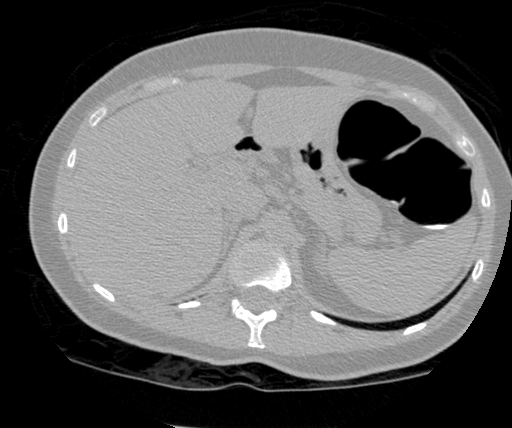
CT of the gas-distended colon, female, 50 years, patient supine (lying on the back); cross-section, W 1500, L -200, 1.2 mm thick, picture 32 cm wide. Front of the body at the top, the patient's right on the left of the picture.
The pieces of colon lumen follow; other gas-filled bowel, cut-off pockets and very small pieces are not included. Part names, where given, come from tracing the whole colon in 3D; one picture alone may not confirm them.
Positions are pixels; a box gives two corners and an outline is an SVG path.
Height: about 13 cm above the iliac crests. The open lumen of the colon shows in one place.
Splenic flexure running into the transverse colon, on the patient's left, at outline M361 101L390 107L419 129L418 136L386 154L384 160L429 138L464 162L459 168L470 170V205L463 214L444 228H425L399 210L405 196L389 199L352 177L350 168L365 160L339 156V128L346 112Z: 4.0 cm wide, a little fluid, tagged (610 HU), up to 4 mm deep, fluid at x1=421 y1=223 x2=448 y2=228.
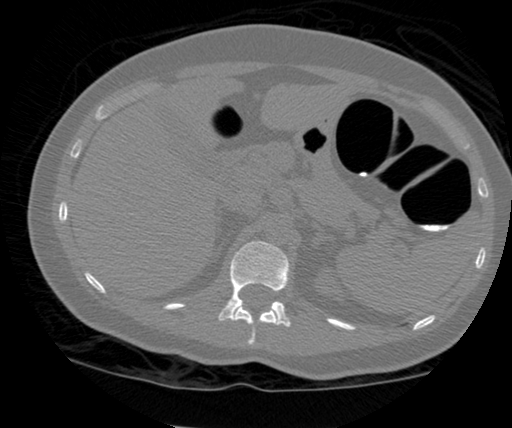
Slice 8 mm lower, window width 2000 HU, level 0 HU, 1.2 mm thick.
Colon lumen: 5 pieces.
Right colic (hepatic) flexure, near the midline, at x1=215 y1=107 x2=240 y2=135: 1.5 cm wide, gas only. Transverse colon near the splenic flexure, on the patient's left, at x1=336 y1=100 x2=392 y2=172: 3.4 cm wide, gas only. Splenic flexure, on the patient's left, at outline M425 145L441 151L447 156L415 175L399 189H394L382 181L380 175L391 165L410 150Z: 1.5 cm wide, filled with gas. Splenic flexure running into the transverse colon, on the patient's left, at x1=394 y1=119 x2=412 y2=153: 0.9 cm wide, gas only. Splenic flexure, on the patient's left, at x1=401 y1=160 x2=470 y2=230: 3.2 cm wide, 5% of it is fluid, contrast-tagged, about 890 HU, up to 5 mm deep, fluid at x1=419 y1=223 x2=450 y2=230.
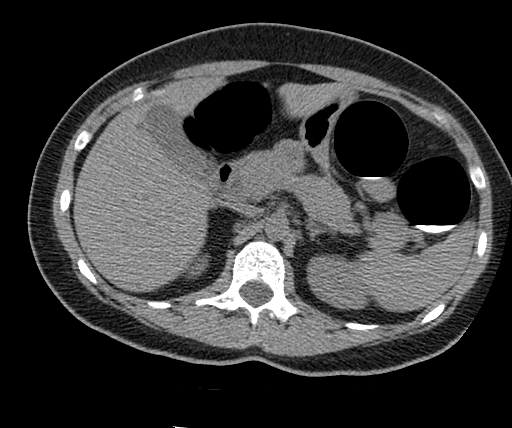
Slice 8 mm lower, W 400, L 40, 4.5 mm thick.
Colon lumen: 4 pieces.
Right colic (hepatic) flexure, on the patient's right, at x1=188 y1=122 x2=204 y2=142: 0.5 cm wide, no fluid. Right colic (hepatic) flexure, near the midline, at x1=196 y1=85 x2=268 y2=150: 3.3 cm wide, gas only. Transverse colon, on the patient's left, at x1=335 y1=103 x2=406 y2=179: 4.4 cm wide, no fluid. Descending colon near the splenic flexure, on the patient's left, at x1=399 y1=158 x2=468 y2=231: 4.2 cm wide, about 5% fluid, tagged (760 HU), up to 6 mm deep, fluid at x1=415 y1=223 x2=454 y2=231.